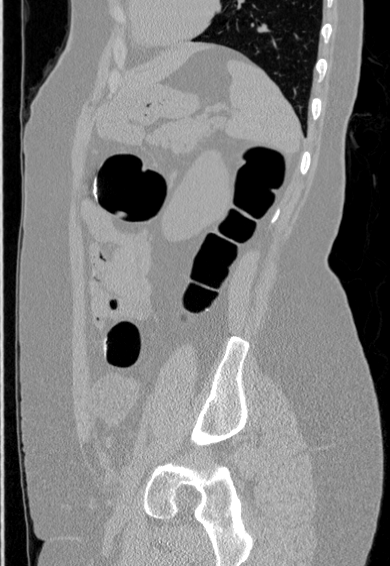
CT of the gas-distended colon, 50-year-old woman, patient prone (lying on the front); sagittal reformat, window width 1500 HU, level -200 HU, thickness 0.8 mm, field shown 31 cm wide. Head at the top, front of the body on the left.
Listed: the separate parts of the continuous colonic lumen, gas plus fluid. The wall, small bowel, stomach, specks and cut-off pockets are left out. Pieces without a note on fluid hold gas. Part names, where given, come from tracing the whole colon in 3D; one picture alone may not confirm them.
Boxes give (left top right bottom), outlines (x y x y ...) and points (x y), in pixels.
The plane lies 7 cm left of the midline. Colon lumen: 6 pieces.
Transverse colon at (93 154 165 221): 3.9 cm wide, a little fluid, contrast-tagged, about 440 HU, up to 6 mm deep, fluid at (93 178 99 196). Sigmoid-descending junction at (104 322 139 366): 2.8 cm wide, fluid fills about 5%, contrast-tagged, about 280 HU, up to 4 mm deep, fluid at (104 336 108 351). Descending colon at (184 284 217 312): 2.0 cm wide. Descending colon at outline (210 233 236 246 236 255 226 267 227 273 216 288 191 277 195 257): 2.7 cm wide. Descending colon at outline (232 209 255 223 251 235 242 242 223 234 219 229 219 226 225 220 230 210): 2.0 cm wide. Descending colon at (234 147 284 218): 3.1 cm wide.